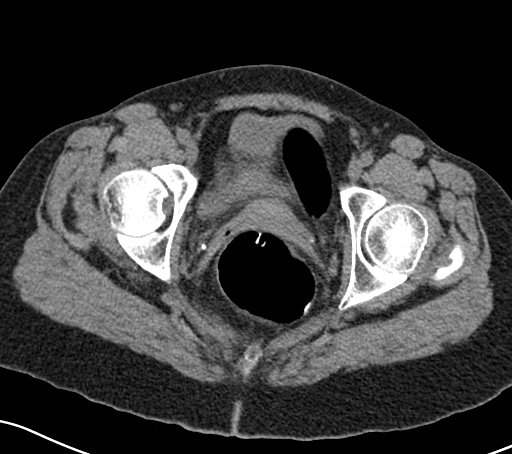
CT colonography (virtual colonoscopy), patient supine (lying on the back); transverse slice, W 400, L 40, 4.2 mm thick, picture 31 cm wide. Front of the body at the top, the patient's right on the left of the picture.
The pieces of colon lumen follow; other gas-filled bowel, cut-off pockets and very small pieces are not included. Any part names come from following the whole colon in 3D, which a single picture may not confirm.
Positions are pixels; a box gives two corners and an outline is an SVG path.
The slice lies about 13 cm below the top of the iliac crests. The open lumen of the colon shows in 2 places.
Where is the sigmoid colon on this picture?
On the patient's left, outline M295 133L307 137L315 146L321 160L326 183L325 197L319 210L310 208L308 205L289 164L288 143Z, 1.9 cm wide, gas-filled, no fluid.
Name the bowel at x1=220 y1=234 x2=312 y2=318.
Rectum, 3.9 cm wide, gas, with bright residue at its wall.